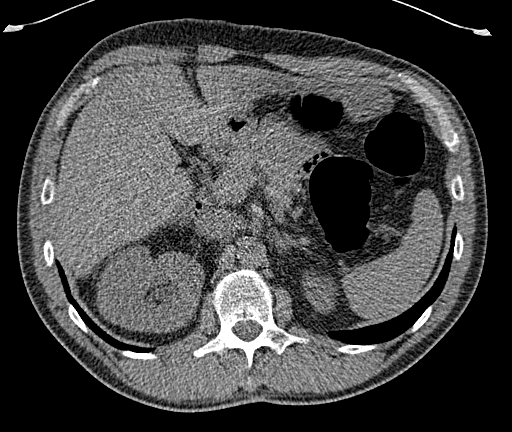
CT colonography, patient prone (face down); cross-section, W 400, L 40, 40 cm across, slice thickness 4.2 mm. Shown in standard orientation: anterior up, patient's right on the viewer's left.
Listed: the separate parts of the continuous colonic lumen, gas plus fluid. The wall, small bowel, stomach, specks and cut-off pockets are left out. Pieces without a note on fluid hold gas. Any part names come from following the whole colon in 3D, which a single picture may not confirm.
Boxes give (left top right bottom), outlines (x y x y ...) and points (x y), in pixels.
Level: about 12 cm above the iliac crests. 3 separate pieces of colon lumen.
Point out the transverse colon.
On the patient's left, (302 98 339 124), 1.8 cm wide; on the patient's left, (365 117 423 174), 3.9 cm wide.
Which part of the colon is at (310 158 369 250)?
Descending colon near the left colic (splenic) flexure, 4.2 cm wide.